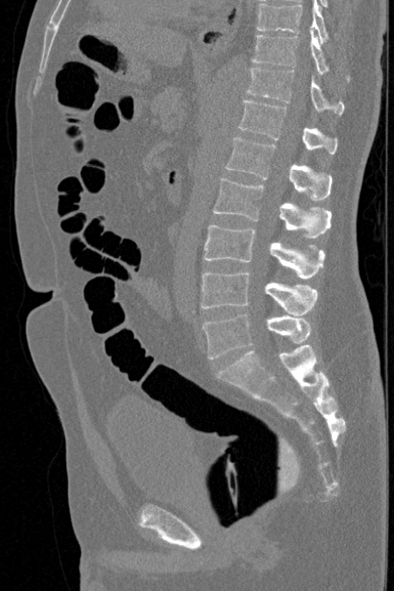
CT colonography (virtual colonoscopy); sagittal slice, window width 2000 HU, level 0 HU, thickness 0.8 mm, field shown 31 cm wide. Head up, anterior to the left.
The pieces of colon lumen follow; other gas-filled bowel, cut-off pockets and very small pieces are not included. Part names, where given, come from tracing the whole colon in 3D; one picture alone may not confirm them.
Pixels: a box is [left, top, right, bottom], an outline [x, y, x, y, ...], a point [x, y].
Position: supine, as the fluid layers on the posterior side.
The plane lies in the midline. 4 separate pieces of colon lumen.
| Part | Place | Width | Content |
| --- | --- | --- | --- |
| transverse colon | [56, 62, 97, 109] | 2.9 cm | filled with gas |
| sigmoid colon | [84, 277, 124, 332] | 2.2 cm | filled with gas |
| sigmoid colon | outline [124, 329, 130, 331, 140, 347, 144, 349, 144, 356, 152, 357, 149, 366, 138, 380, 130, 380, 128, 373, 121, 371, 113, 363, 112, 356, 106, 351, 106, 340] | 2.4 cm | gas-filled, no fluid |
| rectum near the sigmoid colon | outline [160, 365, 225, 405, 259, 420, 276, 438, 284, 438, 299, 463, 295, 486, 289, 490, 275, 489, 272, 498, 249, 514, 228, 525, 222, 524, 213, 506, 209, 474, 231, 447, 230, 442, 239, 436, 197, 429, 184, 416, 152, 397, 142, 384] (less an island that is not lumen, at outline [228, 453, 231, 454, 231, 460, 236, 463, 235, 464, 238, 471, 237, 479, 239, 487, 239, 497, 237, 510, 239, 513, 237, 517, 234, 515, 235, 511, 228, 495, 226, 479, 223, 472, 223, 462]) | 4.5 cm | about 10% fluid, tagged (330 HU), up to 20 mm deep, fluid at [276, 438, 300, 490] |